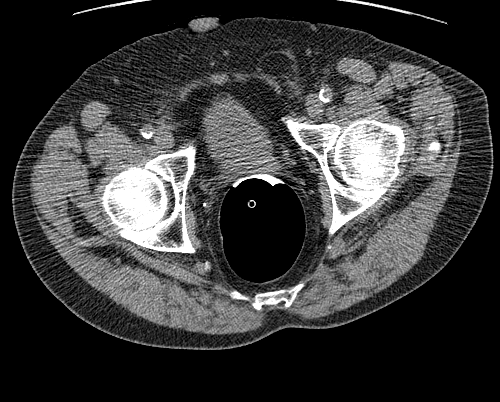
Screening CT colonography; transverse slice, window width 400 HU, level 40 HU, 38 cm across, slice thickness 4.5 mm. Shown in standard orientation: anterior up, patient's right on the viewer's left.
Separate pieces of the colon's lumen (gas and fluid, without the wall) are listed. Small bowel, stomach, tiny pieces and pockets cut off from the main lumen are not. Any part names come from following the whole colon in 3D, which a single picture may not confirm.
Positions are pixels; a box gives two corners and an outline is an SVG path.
Patient prone (lying on the front): fluid settles along the anterior wall.
Height: about 15 cm below the iliac crests. Colon lumen: one piece.
1. Rectum: x1=221 y1=175 x2=303 y2=281; 6.3 cm wide; under 5% fluid, contrast-tagged, about 1000 HU, fluid at x1=253 y1=175 x2=283 y2=187 and x1=239 y1=176 x2=250 y2=183.